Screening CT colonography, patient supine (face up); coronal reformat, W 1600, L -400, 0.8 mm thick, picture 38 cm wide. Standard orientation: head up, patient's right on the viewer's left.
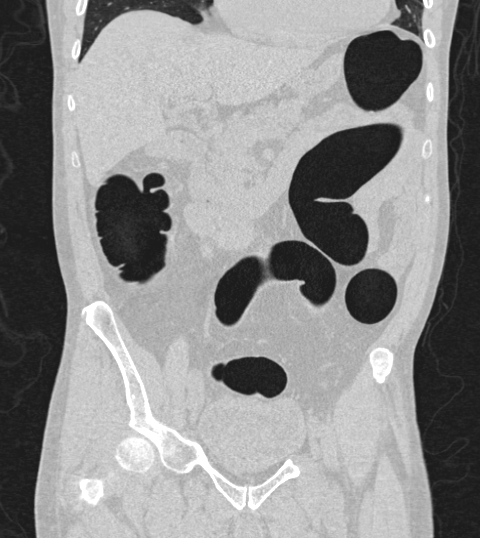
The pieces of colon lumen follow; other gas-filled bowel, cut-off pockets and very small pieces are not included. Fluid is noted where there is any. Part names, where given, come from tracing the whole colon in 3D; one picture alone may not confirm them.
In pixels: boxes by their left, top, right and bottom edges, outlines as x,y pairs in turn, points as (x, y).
Colon lumen: 7 pieces.
1. Colonic loop, on the patient's right: (l=96, t=173, r=170, b=281); 4.8 cm wide.
2. Colonic loop, near the midline: (l=213, t=358, r=286, b=397); 2.8 cm wide.
3. Colonic loop, near the midline: outline (251,257,256,258,262,266,261,275,263,276,237,320,226,324,216,314,215,293,218,284,238,262); 2.7 cm wide.
4. Colonic loop, on the patient's left: outline (287,241,302,242,315,249,333,268,333,290,323,302,313,302,301,291,301,286,306,283,303,279,279,279,269,269,273,247); 3.0 cm wide.
5. Colonic loop, on the patient's left: outline (381,124,395,126,400,133,397,150,386,164,347,197,313,199,347,203,350,212,365,225,367,242,363,255,357,262,342,263,302,232,289,202,291,181,301,158,323,139,340,131); 4.6 cm wide.
6. Colonic loop, on the patient's left: (l=344, t=31, r=421, b=110); 5.3 cm wide.
7. Colonic loop, on the patient's left: (l=346, t=270, r=396, b=323); 3.8 cm wide.